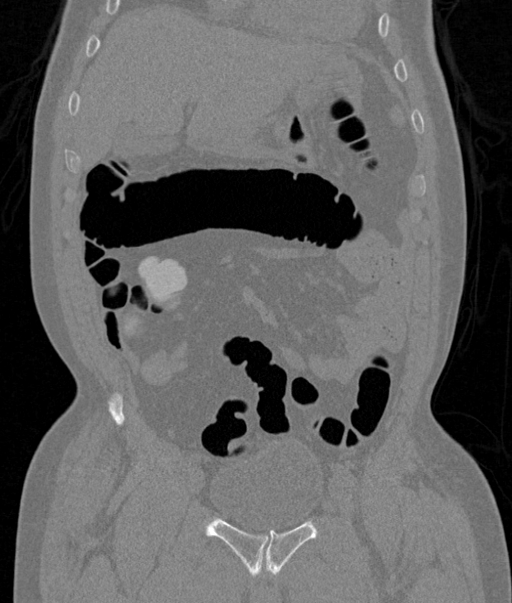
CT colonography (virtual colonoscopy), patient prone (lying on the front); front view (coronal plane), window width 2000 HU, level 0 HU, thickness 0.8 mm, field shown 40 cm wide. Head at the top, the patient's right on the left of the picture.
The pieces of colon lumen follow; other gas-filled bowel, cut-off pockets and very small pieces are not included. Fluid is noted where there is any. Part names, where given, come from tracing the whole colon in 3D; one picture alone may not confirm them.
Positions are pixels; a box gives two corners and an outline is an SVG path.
The open lumen of the colon shows in 12 places.
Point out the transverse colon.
Across the midline, x1=80 y1=164 x2=360 y2=248, 4.9 cm wide; splenic flexure running into the transverse colon, on the patient's left, x1=332 y1=101 x2=352 y2=118, 1.2 cm wide; on the patient's left, x1=339 y1=118 x2=363 y2=141, 1.6 cm wide; on the patient's left, x1=352 y1=140 x2=367 y2=149, 0.6 cm wide.
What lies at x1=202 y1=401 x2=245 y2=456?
Sigmoid colon, 2.1 cm wide.
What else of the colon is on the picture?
Cecum, on the patient's right, x1=139 y1=257 x2=186 y2=297, 2.7 cm wide, fluid-filled, almost no gas, tagged (320 HU).
Sigmoid colon, near the midline, outline M237 337L247 338L249 342H260L271 353L268 363L277 365L285 373L284 393L280 399L288 424L287 430L269 432L260 425L261 417L257 407L259 392L264 387L259 386L248 375L246 359L234 363L225 352L226 344Z, 2.0 cm wide.
Sigmoid colon, on the patient's left, x1=292 y1=378 x2=317 y2=403, 1.6 cm wide.
Sigmoid colon, on the patient's left, x1=320 y1=418 x2=343 y2=444, 1.7 cm wide.
Sigmoid colon, on the patient's left, x1=347 y1=430 x2=356 y2=445, 0.7 cm wide.
Sigmoid colon, on the patient's left, x1=351 y1=368 x2=389 y2=435, 2.3 cm wide.
Sigmoid colon, on the patient's left, x1=373 y1=358 x2=386 y2=367, 0.6 cm wide.